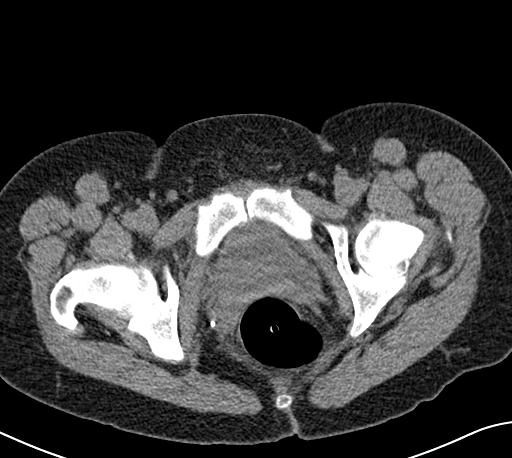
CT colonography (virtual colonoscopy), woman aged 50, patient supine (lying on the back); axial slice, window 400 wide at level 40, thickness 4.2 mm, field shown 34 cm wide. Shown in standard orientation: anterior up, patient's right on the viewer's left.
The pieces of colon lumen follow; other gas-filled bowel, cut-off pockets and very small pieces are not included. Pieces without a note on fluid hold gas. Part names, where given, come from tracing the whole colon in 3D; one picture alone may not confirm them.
Pixels: a box is [left, top, right, bottom], an outline [x, y, x, y, ...], a point [x, y].
Height: about 15 cm below the iliac crests. The open lumen of the colon shows in one place.
1. Rectum, near the midline: [242, 301, 317, 366]; 3.8 cm wide.
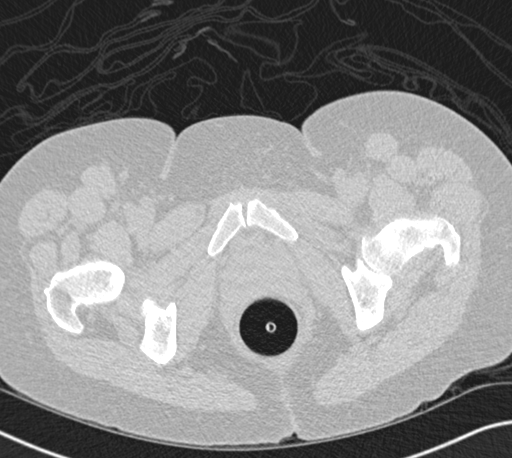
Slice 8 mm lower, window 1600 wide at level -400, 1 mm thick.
The open lumen of the colon shows in one place.
1. Rectum, near the midline: [240, 300, 296, 354]; 3.6 cm wide.
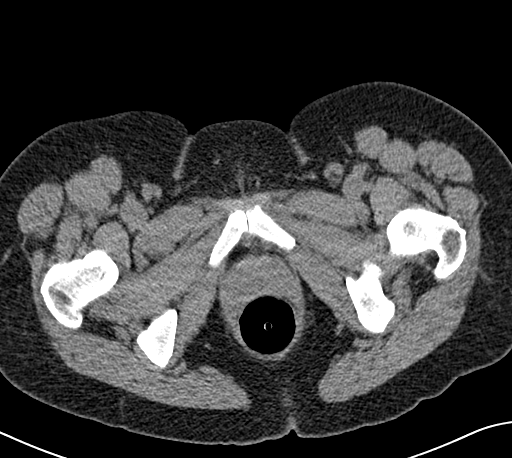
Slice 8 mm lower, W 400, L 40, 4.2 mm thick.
One piece of colon lumen.
1. Rectum, near the midline: [240, 299, 293, 351]; 3.3 cm wide.